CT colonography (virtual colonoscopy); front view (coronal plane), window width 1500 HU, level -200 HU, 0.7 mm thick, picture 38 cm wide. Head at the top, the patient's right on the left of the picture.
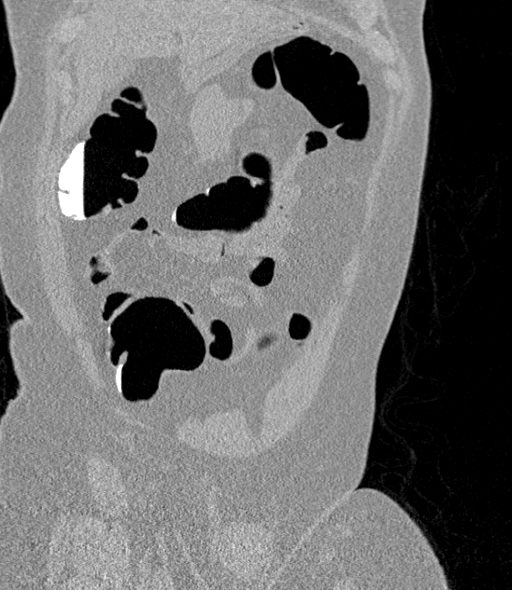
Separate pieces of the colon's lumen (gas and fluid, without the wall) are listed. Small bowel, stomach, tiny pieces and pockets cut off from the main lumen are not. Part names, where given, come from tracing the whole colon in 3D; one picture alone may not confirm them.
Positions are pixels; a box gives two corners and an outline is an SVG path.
Position: in right lateral decubitus, as the fluid layers on the right side.
Colon lumen: 7 pieces.
| Part | Side | Place | Width | Content |
| --- | --- | --- | --- | --- |
| hepatic flexure running into the ascending colon | on the patient's right | outline M115 99L138 109L144 106L145 118L156 129L152 150L134 151L147 161L144 174L136 178L124 172L120 176L136 183L134 200L126 203L118 197L116 202L121 206L113 208L108 202L97 213L80 219L74 213L66 215L59 192H71L59 186L61 168L79 143L85 149L91 137L90 128L98 116L107 113L119 117L112 110Z | 4.1 cm | about 20% fluid, contrast-tagged, about 1140 HU, up to 19 mm deep, fluid at x1=59 y1=143 x2=84 y2=219 |
| cecum-ascending junction | on the patient's right | outline M116 292L126 293L129 294V296L124 299L112 311V313L107 319H104L103 313L105 310L104 307L107 297L110 294Z | 1.0 cm | filled with gas |
| cecum | on the patient's right | x1=111 y1=297 x2=205 y2=400 | 5.1 cm | gas-filled; some tagged residue lies along the wall |
| hepatic flexure | on the patient's right | x1=120 y1=87 x2=141 y2=101 | 1.0 cm | filled with gas |
| transverse colon | near the midline | outline M251 153L260 154L270 165L271 194L263 217L238 231L188 229L178 224L172 217L178 206L198 194L208 196L212 187L231 177L247 178L253 188L257 184L260 186L264 180L246 173L243 167V160Z | 3.6 cm | a trace of fluid |
| transverse colon | on the patient's left | outline M299 37L328 46L330 55L344 54L355 66L359 77L356 83L365 86L368 97V123L361 139L338 135L341 122L332 127L320 123L302 101L285 90L274 62L272 86L266 89L254 80L252 68L260 55L269 51L273 55L275 47Z | 4.4 cm | gas only |
| sigmoid colon | on the patient's left | x1=289 y1=314 x2=310 y2=339 | 1.5 cm | filled with gas |